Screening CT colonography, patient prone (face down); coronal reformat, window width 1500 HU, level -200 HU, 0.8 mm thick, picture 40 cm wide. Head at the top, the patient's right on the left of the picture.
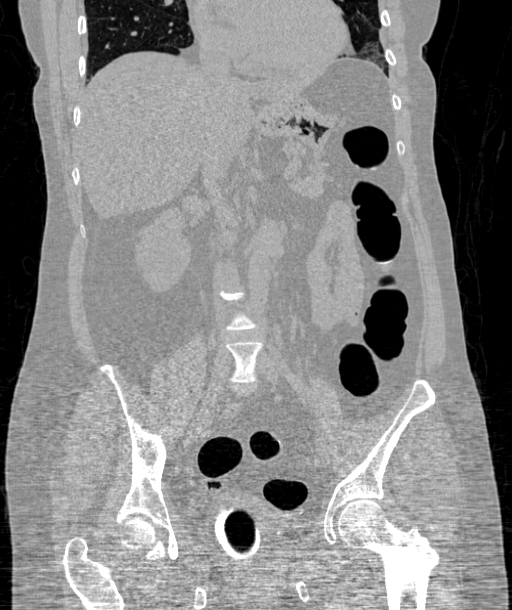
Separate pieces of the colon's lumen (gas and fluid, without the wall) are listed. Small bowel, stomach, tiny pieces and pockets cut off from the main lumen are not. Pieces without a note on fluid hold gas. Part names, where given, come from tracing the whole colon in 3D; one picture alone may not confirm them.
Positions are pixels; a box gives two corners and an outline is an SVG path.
8 separate pieces of colon lumen.
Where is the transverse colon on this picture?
On the patient's left, x1=352 y1=182 x2=400 y2=260, 3.2 cm wide; on the patient's left, x1=364 y1=290 x2=407 y2=359, 3.0 cm wide.
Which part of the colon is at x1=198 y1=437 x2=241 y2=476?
Sigmoid colon, 2.7 cm wide.
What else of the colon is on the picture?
Rectum, near the midline, x1=214 y1=510 x2=259 y2=559, 2.9 cm wide, fluid fills about 50%, tagged bright, near 1040 HU, fluid at outline M226 510H231L224 525L226 535L228 536L229 540L227 541L228 542H230L233 546L242 548L251 546L250 544L254 539V535L258 540L259 546L254 555L251 557L233 559L227 555L220 546L215 535L214 522L216 516L221 511Z.
Sigmoid colon, near the midline, x1=250 y1=432 x2=278 y2=459, 1.7 cm wide.
Sigmoid colon, on the patient's left, x1=264 y1=480 x2=307 y2=509, 2.1 cm wide.
Junction of the sigmoid and descending colon, on the patient's left, x1=339 y1=344 x2=377 y2=395, 2.8 cm wide.
Left colic (splenic) flexure, on the patient's left, x1=343 y1=127 x2=387 y2=167, 3.0 cm wide.